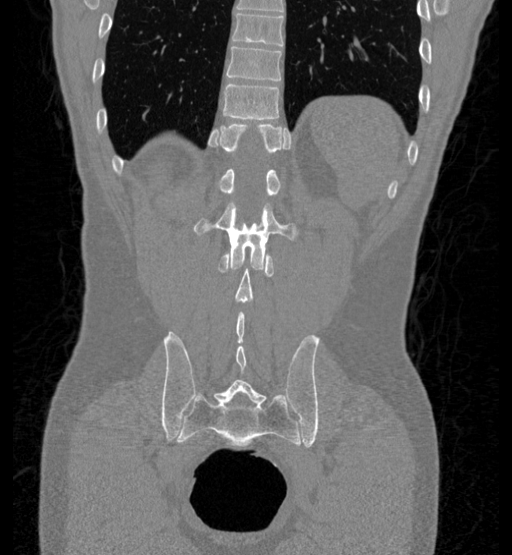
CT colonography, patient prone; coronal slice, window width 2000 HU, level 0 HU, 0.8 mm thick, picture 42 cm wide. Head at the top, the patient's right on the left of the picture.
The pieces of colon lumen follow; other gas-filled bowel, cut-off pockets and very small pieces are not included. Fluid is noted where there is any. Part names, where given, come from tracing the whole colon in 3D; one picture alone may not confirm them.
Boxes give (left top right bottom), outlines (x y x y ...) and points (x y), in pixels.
One piece of colon lumen.
1. Rectum, near the midline: (190 450 285 530); 6.4 cm wide.